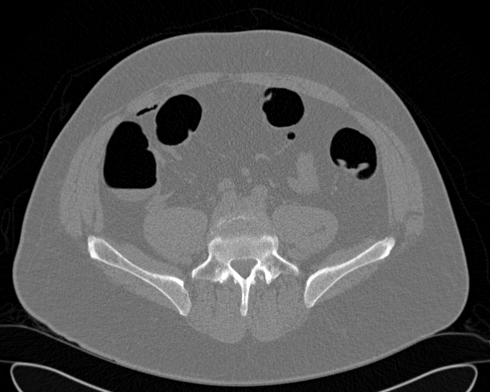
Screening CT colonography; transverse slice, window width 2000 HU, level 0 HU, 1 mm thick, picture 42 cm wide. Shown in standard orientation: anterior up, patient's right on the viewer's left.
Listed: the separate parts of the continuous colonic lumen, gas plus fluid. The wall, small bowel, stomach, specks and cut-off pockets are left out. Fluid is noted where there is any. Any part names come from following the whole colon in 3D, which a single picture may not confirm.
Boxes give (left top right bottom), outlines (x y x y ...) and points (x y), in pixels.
The fluid lies against the back wall of the bowel, so the patient is supine (face up).
The slice lies about 2 cm below the top of the iliac crests. Colon lumen: 4 pieces.
Cecum, on the patient's right, at (104 122 155 198): 4.4 cm wide, 15% of it is fluid, untagged (30 HU), up to 11 mm deep, fluid at (108 186 150 198). Sigmoid colon, on the patient's right, at (156 95 201 144): 3.0 cm wide. Sigmoid colon, on the patient's left, at (263 88 303 126): 3.0 cm wide. Junction of the sigmoid and descending colon, on the patient's left, at outline (344 128 355 130 367 137 374 147 375 166 367 177 359 177 359 172 370 166 367 161 359 162 356 167 347 167 347 162 344 159 336 158 337 164 331 156 332 140 336 133): 2.7 cm wide.